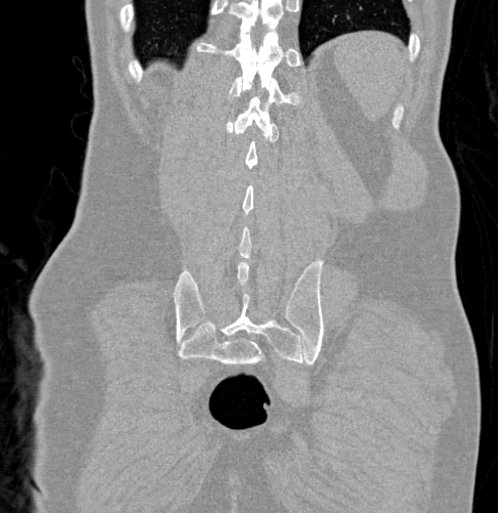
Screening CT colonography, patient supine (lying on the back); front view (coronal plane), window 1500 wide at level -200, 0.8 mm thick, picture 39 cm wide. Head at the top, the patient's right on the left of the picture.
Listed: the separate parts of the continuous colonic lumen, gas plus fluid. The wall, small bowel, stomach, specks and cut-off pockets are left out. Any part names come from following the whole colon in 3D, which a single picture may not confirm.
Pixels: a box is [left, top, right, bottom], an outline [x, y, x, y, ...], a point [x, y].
The open lumen of the colon shows in one place.
Rectum at [210, 374, 269, 428]: 4.0 cm wide, gas only.